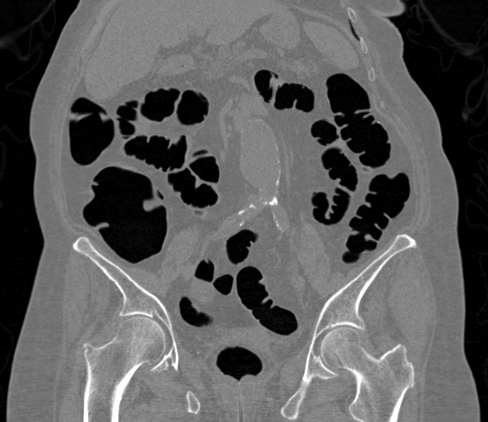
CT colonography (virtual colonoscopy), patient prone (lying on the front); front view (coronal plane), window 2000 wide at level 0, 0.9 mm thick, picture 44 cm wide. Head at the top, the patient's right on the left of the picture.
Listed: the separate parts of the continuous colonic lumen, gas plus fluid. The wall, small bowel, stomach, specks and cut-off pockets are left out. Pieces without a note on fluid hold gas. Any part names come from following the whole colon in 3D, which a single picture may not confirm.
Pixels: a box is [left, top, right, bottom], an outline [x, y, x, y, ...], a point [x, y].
The open lumen of the colon shows in 6 places.
1. Transverse colon near the right colic (hepatic) flexure, on the patient's right: [70, 98, 113, 164]; 3.3 cm wide.
2. Cecum, on the patient's right: [84, 167, 165, 262]; 4.5 cm wide.
3. Rectum, near the midline: [217, 347, 261, 379]; 2.6 cm wide.
4. Sigmoid colon, near the midline: outline [249, 266, 260, 273, 261, 278, 257, 282, 264, 287, 267, 293, 260, 303, 264, 304, 271, 300, 270, 309, 277, 306, 293, 314, 296, 328, 288, 334, 281, 334, 267, 328, 256, 318, 253, 310, 242, 302, 238, 294, 237, 276, 242, 269]; 2.2 cm wide.
5. Splenic flexure running into the transverse colon, on the patient's left: outline [337, 74, 346, 75, 366, 93, 369, 107, 355, 109, 353, 113, 367, 112, 361, 117, 371, 116, 373, 119, 370, 123, 380, 125, 386, 133, 385, 142, 389, 144, 389, 151, 381, 165, 363, 164, 360, 156, 366, 151, 363, 149, 355, 152, 347, 144, 352, 138, 342, 137, 341, 130, 349, 125, 338, 125, 335, 121, 336, 116, 343, 118, 345, 114, 332, 110, 327, 85, 328, 78]; 3.0 cm wide.
6. Descending colon near the sigmoid colon, on the patient's left: outline [380, 174, 391, 180, 398, 174, 404, 174, 408, 183, 407, 198, 394, 216, 382, 213, 387, 218, 383, 228, 377, 222, 373, 223, 381, 231, 377, 239, 368, 232, 363, 235, 365, 241, 375, 242, 375, 247, 363, 249, 355, 260, 347, 262, 343, 258, 350, 251, 347, 241, 350, 236, 360, 232, 350, 226, 350, 222, 354, 217, 362, 218, 357, 214, 359, 207, 372, 206, 366, 197, 369, 193, 377, 193, 369, 188, 372, 180]; 2.6 cm wide.